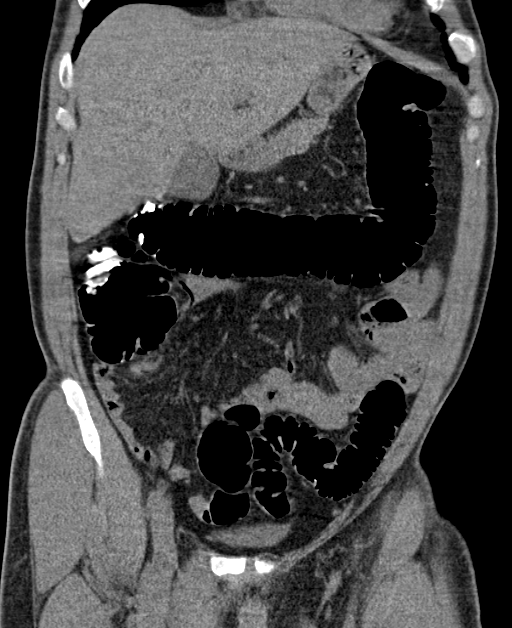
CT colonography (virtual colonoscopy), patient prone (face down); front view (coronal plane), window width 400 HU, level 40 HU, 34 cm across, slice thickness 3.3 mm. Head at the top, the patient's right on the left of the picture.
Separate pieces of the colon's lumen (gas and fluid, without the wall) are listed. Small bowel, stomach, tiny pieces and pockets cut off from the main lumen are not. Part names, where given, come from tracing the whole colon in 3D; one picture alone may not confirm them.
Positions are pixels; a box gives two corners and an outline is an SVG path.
6 separate pieces of colon lumen.
Cecum, on the patient's right, at outline M104 249L115 251L113 258L122 260L124 265L155 270L151 274L156 282L167 287L155 293L146 292L142 298H169L174 310L173 322L162 338L154 341L155 345L143 346L137 334L132 350L125 346L115 361L101 357L95 350L96 335L89 329L98 324L87 320L80 295L83 290L94 298L100 294L98 288H103L116 274L114 271L108 275H86L101 265L88 263V256Z: 3.4 cm wide, about 10% fluid, tagged (730 HU), fluid at x1=86 y1=249 x2=128 y2=277. Left colic (splenic) flexure running into the transverse colon, across the midline, at outline M383 63L427 78L443 91L432 106L414 100L399 107L425 117L416 127L429 131L423 141L430 151L422 156L428 157L430 180L423 186L431 187L434 210L427 211L432 224L423 242L412 241L419 254L410 264L402 259L398 274L384 280L379 270L378 281L366 286L353 283V271L348 281H336L328 266L321 276L310 269L206 275L203 265L198 272L192 265L186 271L169 266L168 255L162 263L159 244L149 252L143 246L146 234L132 235L131 221L140 215L182 204L188 206L187 217L205 206L206 219L216 215V206L222 213L230 206L236 214L267 215L280 226L297 216L314 227L328 216L384 225L389 209L374 204L368 140L359 119L369 74Z: 4.1 cm wide, gas-filled; some tagged residue lies along the wall. Sigmoid colon, on the patient's right, at x1=199 y1=425 x2=250 y2=490: 3.1 cm wide, gas-filled, no fluid. Sigmoid colon, near the midline, at outline M265 473L280 474L283 476V487L276 490L272 489L269 492L268 498L271 502L272 500L284 497L287 509L280 515L272 513L258 495L267 489V483L263 482L262 484L255 485L253 482V477L255 474Z: 1.1 cm wide, no fluid. Sigmoid colon, near the midline, at outline M255 440H260L266 443L270 448V451L276 457H270V461L272 463H276L280 467H276L275 465H259L257 467L255 464L256 463L263 462L267 458L262 456H255L257 451L255 447Z: 0.9 cm wide, filled with gas. Sigmoid colon, on the patient's left, at outline M384 383L400 390L402 417L392 430L386 428L392 436L380 445L381 457L373 456L377 463L370 474L344 496L322 495L319 480L300 472L294 462L297 436L288 450L277 433L279 450L263 433L273 418L282 424L292 420L297 429L306 425L314 431L312 440L331 443L333 458L320 468L333 471L348 447L361 450L351 439L360 431V415L367 413L362 403Z: 2.2 cm wide, no fluid.